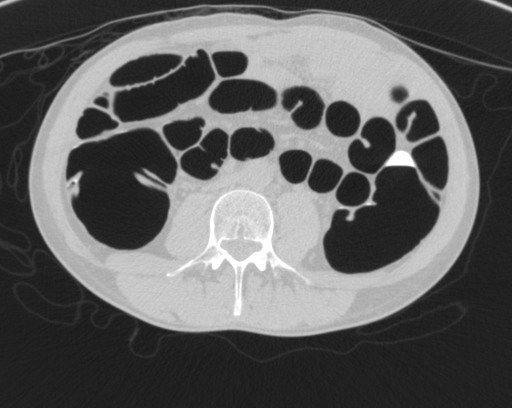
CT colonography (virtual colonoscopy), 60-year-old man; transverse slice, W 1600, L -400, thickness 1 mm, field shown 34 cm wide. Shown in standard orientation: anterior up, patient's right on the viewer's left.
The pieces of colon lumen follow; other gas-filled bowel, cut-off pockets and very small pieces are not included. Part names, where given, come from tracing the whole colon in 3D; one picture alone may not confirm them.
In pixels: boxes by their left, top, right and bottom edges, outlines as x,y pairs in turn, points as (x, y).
Position: prone (face down), as the fluid layers on the front side.
The slice lies about 4 cm above the top of the iliac crests. The open lumen of the colon shows in 2 places.
| Part | Side | Place | Width | Content |
| --- | --- | --- | --- | --- |
| ascending colon near the cecum | on the patient's right | (l=67, t=129, r=176, b=248) | 4.7 cm | gas-filled, no fluid |
| descending colon | on the patient's left | outline (398,151,408,154,419,182,437,206,434,223,412,248,384,265,354,272,336,269,328,260,324,245,335,213,347,211,344,219,351,222,359,209,375,206,377,176) | 4.0 cm | about 5% fluid, tagged (900 HU), up to 12 mm deep, fluid at (l=386, t=151, r=413, b=168) |